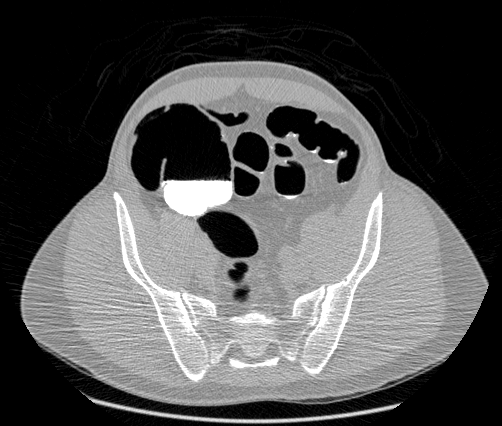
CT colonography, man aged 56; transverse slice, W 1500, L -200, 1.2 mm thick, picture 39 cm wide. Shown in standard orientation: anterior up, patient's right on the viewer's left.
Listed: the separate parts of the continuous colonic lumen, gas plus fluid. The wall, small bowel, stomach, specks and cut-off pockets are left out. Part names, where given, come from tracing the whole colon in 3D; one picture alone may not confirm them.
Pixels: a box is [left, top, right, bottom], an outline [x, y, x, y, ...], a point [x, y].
The fluid lies against the back wall of the bowel, so the patient is supine.
The slice lies about 7 cm below the iliac crests. Colon lumen: 8 pieces.
Cecum near the ascending colon, on the patient's right, at [131, 104, 230, 216]: 4.9 cm wide, 25% of it is fluid, tagged (1280 HU), up to 31 mm deep, fluid at [163, 177, 230, 216]. Sigmoid colon, near the midline, at [199, 212, 257, 256]: 2.9 cm wide, gas only. Rectosigmoid region, near the midline, at [229, 263, 246, 279]: 0.7 cm wide, filled with gas. Sigmoid colon, near the midline, at [233, 132, 268, 170]: 2.4 cm wide, filled with gas. Sigmoid colon, near the midline, at [234, 167, 258, 195]: 1.7 cm wide, filled with gas. Sigmoid colon, on the patient's left, at outline [286, 106, 313, 112, 315, 124, 322, 121, 352, 140, 357, 146, 358, 156, 351, 177, 338, 181, 338, 164, 348, 155, 347, 149, 343, 150, 341, 147, 335, 153, 335, 158, 323, 158, 319, 154, 321, 147, 316, 145, 313, 149, 308, 149, 300, 142, 298, 132, 290, 130, 278, 136, 268, 128, 269, 114, 276, 108]: 2.0 cm wide, gas-filled; some tagged residue lies along the wall. Sigmoid colon, on the patient's left, at [275, 144, 291, 155]: 0.8 cm wide, no fluid. Sigmoid colon, on the patient's left, at [275, 162, 304, 193]: 2.1 cm wide, gas, with bright residue at its wall.